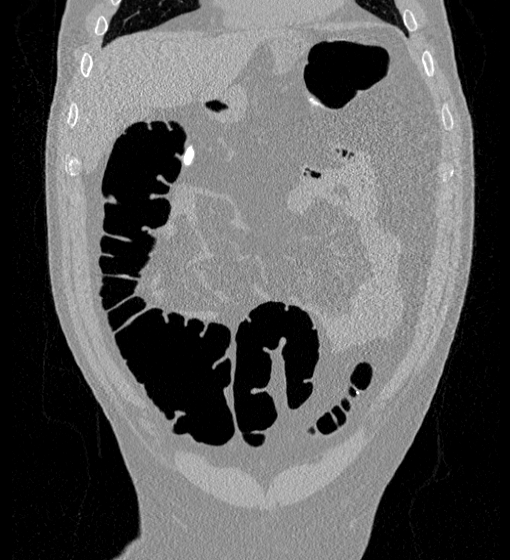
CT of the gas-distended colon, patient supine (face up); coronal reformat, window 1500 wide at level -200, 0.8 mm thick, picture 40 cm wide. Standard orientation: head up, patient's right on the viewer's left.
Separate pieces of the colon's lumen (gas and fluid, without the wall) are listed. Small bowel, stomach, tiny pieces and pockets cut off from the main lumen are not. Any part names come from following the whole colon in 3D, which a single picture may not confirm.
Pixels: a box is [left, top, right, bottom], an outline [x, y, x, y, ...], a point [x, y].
Colon lumen: 9 pieces.
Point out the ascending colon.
Right colic (hepatic) flexure running into the ascending colon, on the patient's right, outline [140, 122, 150, 131, 152, 122, 162, 122, 169, 131, 173, 130, 171, 122, 181, 128, 185, 135, 183, 151, 173, 155, 180, 168, 171, 182, 160, 173, 155, 176, 168, 190, 163, 194, 150, 192, 148, 199, 166, 200, 169, 211, 161, 225, 140, 227, 154, 240, 137, 271, 139, 275, 107, 273, 102, 271, 100, 258, 115, 256, 102, 251, 103, 236, 125, 243, 132, 240, 104, 229, 105, 204, 118, 202, 112, 194, 103, 194, 103, 178, 116, 140], 4.0 cm wide, gas-filled; some tagged residue lies along the wall; on the patient's right, outline [105, 276, 129, 279, 130, 281, 136, 282, 131, 294, 105, 309, 103, 306, 103, 297, 100, 294, 104, 285, 103, 278], 1.9 cm wide, gas only; on the patient's right, outline [134, 297, 140, 298, 142, 300, 145, 304, 143, 308, 131, 314, 123, 321, 123, 323, 120, 326, 113, 330, 109, 323, 108, 313], 1.2 cm wide, gas-filled, no fluid; ascending colon near the cecum, on the patient's right, outline [155, 308, 161, 310, 165, 324, 172, 313, 183, 317, 184, 327, 190, 319, 201, 321, 200, 338, 211, 322, 229, 331, 228, 346, 211, 364, 212, 370, 226, 359, 230, 364, 229, 383, 222, 393, 233, 433, 225, 442, 212, 444, 196, 440, 187, 431, 175, 432, 174, 425, 186, 413, 174, 410, 173, 417, 167, 418, 123, 357, 115, 335], 5.7 cm wide, gas only.
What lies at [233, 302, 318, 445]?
Sigmoid colon, 2.9 cm wide, gas-filled, no fluid.
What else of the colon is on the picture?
Splenic flexure running into the transverse colon, on the patient's left, [304, 41, 388, 108], 4.4 cm wide, gas, with bright residue at its wall.
Sigmoid colon, on the patient's left, [317, 413, 336, 433], 1.2 cm wide, filled with gas.
Sigmoid colon, on the patient's left, [332, 406, 345, 425], 0.6 cm wide, filled with gas.
Sigmoid-descending junction, on the patient's left, [351, 362, 371, 389], 1.4 cm wide, gas only.